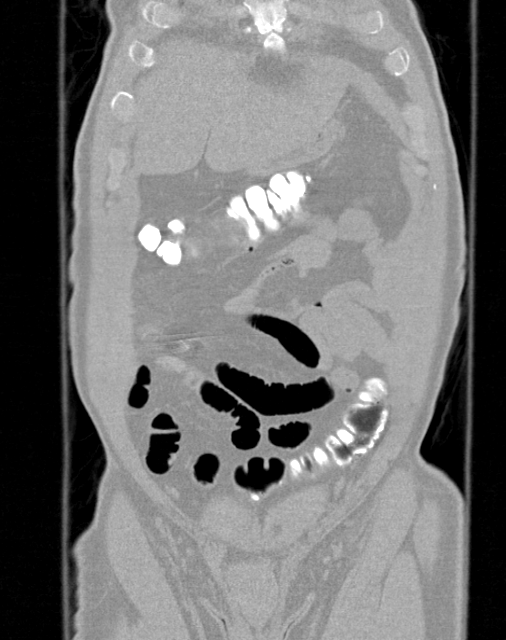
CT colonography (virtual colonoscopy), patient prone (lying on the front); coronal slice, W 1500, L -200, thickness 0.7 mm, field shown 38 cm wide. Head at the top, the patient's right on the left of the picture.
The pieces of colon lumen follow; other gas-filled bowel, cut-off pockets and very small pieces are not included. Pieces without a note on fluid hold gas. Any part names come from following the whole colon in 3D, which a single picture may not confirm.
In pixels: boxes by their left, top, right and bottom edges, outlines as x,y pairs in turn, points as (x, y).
Colon lumen: 5 pieces.
1. Transverse colon, on the patient's right: outline (146,224,150,224,158,229,161,240,179,239,181,258,178,263,173,263,170,261,169,254,174,253,176,251,175,248,167,248,164,250,158,247,149,247,147,245,144,246,141,243,138,236,142,228); 1.5 cm wide; fluid-filled, almost no gas, tagged (1080 HU).
2. Transverse colon, on the patient's right: (l=171, t=221, r=184, b=234); 0.8 cm wide; fluid-filled, almost no gas, tagged (860 HU).
3. Transverse colon, near the midline: outline (290,171,310,178,304,182,305,191,297,207,280,213,275,211,272,205,268,205,272,210,272,218,278,224,275,230,269,230,250,208,248,212,259,232,257,239,252,240,242,223,228,216,227,209,231,200,236,196,242,197,248,187,253,185,269,190,273,176,284,176); 2.4 cm wide; filled with fluid, contrast-tagged, about 1020 HU.
4. Sigmoid colon, near the midline: (l=235, t=458, r=283, b=489); 1.9 cm wide; almost all gas.
5. Sigmoid colon near the descending colon, on the patient's left: outline (371,379,383,382,387,402,383,428,372,440,372,445,343,466,309,462,294,471,290,461,312,455,316,448,330,454,328,440,339,430,349,429,345,418,353,411,354,405,370,403,362,400,359,395,367,390,366,381); 2.5 cm wide; both gas and fluid.